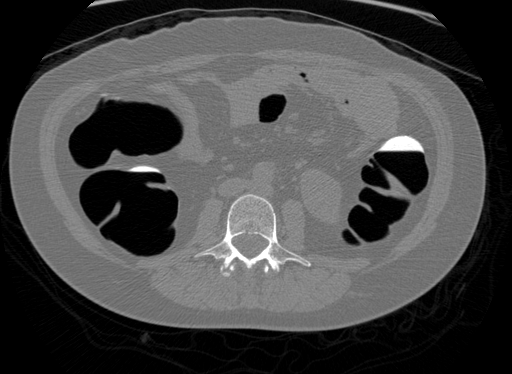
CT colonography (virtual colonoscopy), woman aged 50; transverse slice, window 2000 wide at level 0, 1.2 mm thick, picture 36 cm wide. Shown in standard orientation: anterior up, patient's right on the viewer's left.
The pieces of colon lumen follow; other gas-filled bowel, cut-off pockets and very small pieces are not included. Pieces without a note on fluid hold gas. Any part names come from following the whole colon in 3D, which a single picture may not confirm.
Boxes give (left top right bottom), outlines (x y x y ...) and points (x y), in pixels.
Patient prone (lying on the front): fluid settles along the anterior wall.
The slice lies about 6 cm above the iliac crests. 6 separate pieces of colon lumen.
Transverse colon, on the patient's right, at (69 100 181 167): 3.7 cm wide. Cecum near the ascending colon, on the patient's right, at (80 166 177 255): 3.8 cm wide, under 5% fluid, tagged bright, near 1050 HU, up to 6 mm deep, fluid at (128 166 158 173). Descending colon, on the patient's left, at (343 230 357 243): 0.6 cm wide. Descending colon, on the patient's left, at outline (365 188 385 197 407 202 403 214 387 224 385 234 370 241 361 237 348 220 351 210 358 205 370 213 373 212 372 207 359 197): 2.0 cm wide. Descending colon, on the patient's left, at outline (370 159 378 166 377 167 381 171 388 187 386 188 380 185 370 184 362 178 363 167 374 167): 1.2 cm wide. Descending colon, on the patient's left, at outline (397 136 413 138 423 150 427 178 425 185 416 193 413 193 394 174 381 166 374 156 385 142): 2.9 cm wide, 30% of it is fluid, contrast-tagged, about 1090 HU, up to 13 mm deep, fluid at (378 136 423 153).